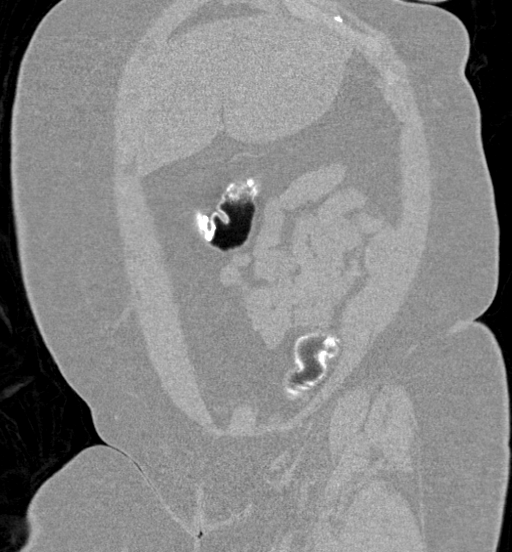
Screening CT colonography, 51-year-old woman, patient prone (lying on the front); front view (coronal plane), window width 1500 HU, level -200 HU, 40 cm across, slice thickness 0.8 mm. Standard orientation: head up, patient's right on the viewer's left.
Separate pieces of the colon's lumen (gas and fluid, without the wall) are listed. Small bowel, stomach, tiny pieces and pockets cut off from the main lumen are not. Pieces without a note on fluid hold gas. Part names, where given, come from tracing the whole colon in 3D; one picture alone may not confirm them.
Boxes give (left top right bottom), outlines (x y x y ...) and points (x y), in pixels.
2 separate pieces of colon lumen.
Transverse colon, on the patient's right, at outline (248 180 253 180 257 184 257 192 250 202 252 208 249 208 251 210 250 217 247 218 248 229 246 235 242 236 244 239 239 244 223 248 218 243 205 240 196 224 196 214 208 216 218 212 225 201 223 198 229 185): 2.8 cm wide, both gas and fluid. Sigmoid colon, on the patient's left, at outline (310 335 320 335 338 340 335 354 331 357 321 354 320 357 326 365 322 375 311 384 305 383 304 387 295 386 292 373 301 365 296 359 297 345 303 337): 2.0 cm wide, part gas, part fluid.